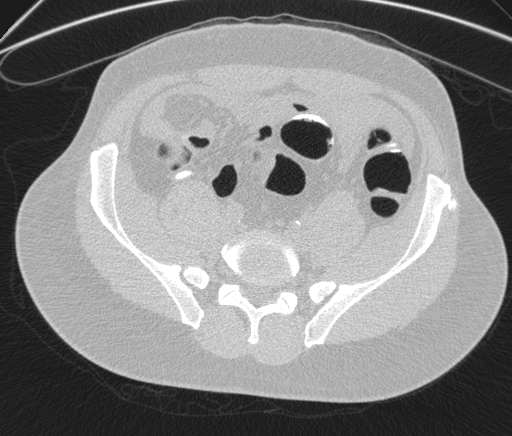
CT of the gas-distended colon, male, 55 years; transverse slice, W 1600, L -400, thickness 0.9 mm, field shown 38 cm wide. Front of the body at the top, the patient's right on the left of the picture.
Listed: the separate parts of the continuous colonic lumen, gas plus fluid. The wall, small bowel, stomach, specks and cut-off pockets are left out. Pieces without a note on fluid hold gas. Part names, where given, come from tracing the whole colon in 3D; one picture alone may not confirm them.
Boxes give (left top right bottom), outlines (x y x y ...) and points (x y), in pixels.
Position: prone, as the fluid layers on the anterior side.
The slice lies about 4 cm below the iliac crests. Colon lumen: 5 pieces.
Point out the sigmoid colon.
Near the midline, (267 155 304 194), 2.4 cm wide; on the patient's left, (281 114 330 158), 2.9 cm wide, 15% of it is fluid, tagged (620 HU), fluid at (294 114 326 127); sigmoid colon near the descending colon, on the patient's left, (376 130 388 141), 0.6 cm wide.
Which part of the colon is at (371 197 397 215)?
Junction of the sigmoid and descending colon, 1.3 cm wide.
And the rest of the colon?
Junction of the sigmoid and descending colon, on the patient's left, (364 153 409 192), 2.6 cm wide.